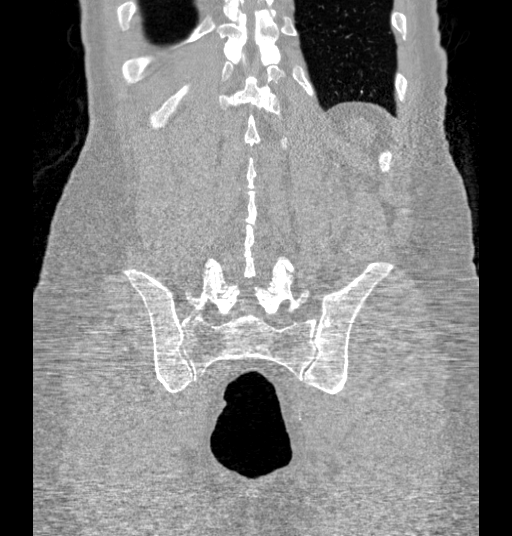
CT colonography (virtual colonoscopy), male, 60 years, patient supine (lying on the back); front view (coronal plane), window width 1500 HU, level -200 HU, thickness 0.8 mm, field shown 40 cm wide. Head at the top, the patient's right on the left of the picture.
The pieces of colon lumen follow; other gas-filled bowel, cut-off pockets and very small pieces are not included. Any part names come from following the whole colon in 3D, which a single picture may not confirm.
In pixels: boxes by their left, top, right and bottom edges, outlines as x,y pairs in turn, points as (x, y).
Colon lumen: one piece.
1. Rectum, near the midline: (l=211, t=372, r=291, b=477); 5.5 cm wide; filled with gas.